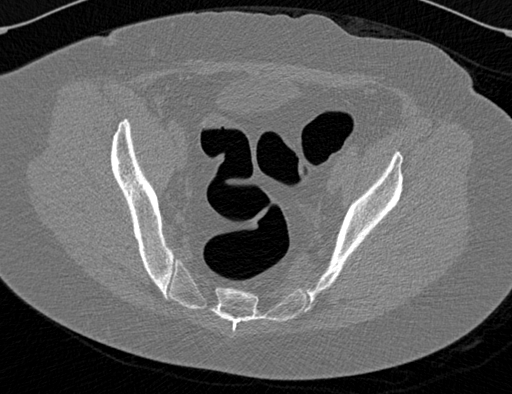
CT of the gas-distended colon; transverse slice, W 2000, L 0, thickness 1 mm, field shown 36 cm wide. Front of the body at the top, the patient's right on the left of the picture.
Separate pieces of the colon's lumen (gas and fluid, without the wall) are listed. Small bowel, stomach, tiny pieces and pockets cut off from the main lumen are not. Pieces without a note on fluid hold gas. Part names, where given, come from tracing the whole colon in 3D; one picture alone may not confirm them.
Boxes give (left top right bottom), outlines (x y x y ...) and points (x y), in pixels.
Position: prone (lying on the front), as the fluid layers on the anterior side.
Height: about 8 cm below the iliac crests. The open lumen of the colon shows in 4 places.
Sigmoid colon, near the midline, at outline (209 116 222 117 237 124 247 140 251 174 229 177 223 183 238 188 257 187 265 194 269 202 250 218 225 216 208 200 209 185 226 154 222 151 211 156 202 147 201 124): 2.4 cm wide, 10% of it is fluid, not tagged, about 30 HU, up to 11 mm deep, fluid at (201 116 240 131). Sigmoid colon near the rectum, near the midline, at outline (272 206 279 208 285 222 288 245 284 254 275 263 247 278 226 277 213 270 204 256 207 243 219 235 257 229 259 220): 3.3 cm wide. Sigmoid colon, near the midline, at (257 132 299 183): 2.4 cm wide. Sigmoid colon, on the patient's left, at (302 112 352 164): 2.6 cm wide.